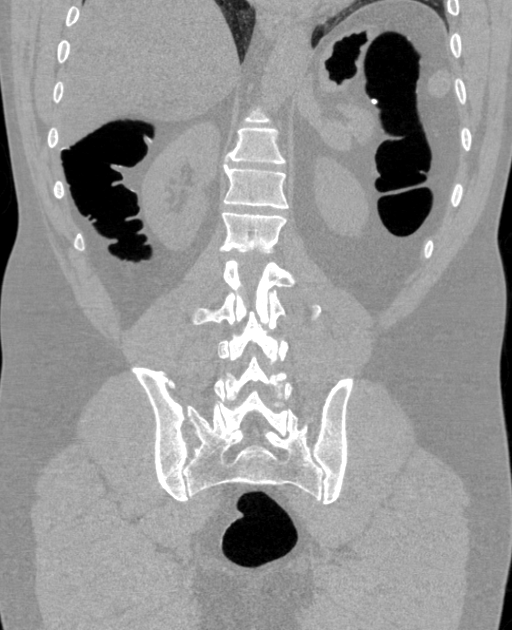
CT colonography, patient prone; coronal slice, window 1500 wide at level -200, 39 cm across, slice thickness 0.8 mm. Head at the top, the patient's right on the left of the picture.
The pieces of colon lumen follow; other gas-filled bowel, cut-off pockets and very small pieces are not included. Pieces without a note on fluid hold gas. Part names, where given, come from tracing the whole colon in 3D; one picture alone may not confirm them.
Boxes give (left top right bottom), outlines (x y x y ...) and points (x y), in pixels.
The open lumen of the colon shows in 4 places.
1. Colon, on the patient's right: outline (115 121 137 121 152 130 151 136 142 134 146 149 137 162 131 166 109 164 121 176 110 186 121 185 136 197 137 212 123 218 125 222 140 221 141 227 135 233 143 235 145 240 141 244 149 247 147 256 136 260 113 253 109 247 118 238 101 233 94 224 98 219 80 211 63 165 63 151); 3.5 cm wide.
2. Colon, near the midline: (223 492 296 566); 4.1 cm wide.
3. Colon, on the patient's left: outline (388 33 403 37 418 57 414 107 430 157 428 169 418 170 425 176 423 181 381 191 376 187 381 176 377 151 384 141 406 136 385 129 379 100 366 88 367 53 373 41); 4.0 cm wide.
4. Colon, on the patient's left: (378 188 431 235); 3.1 cm wide.